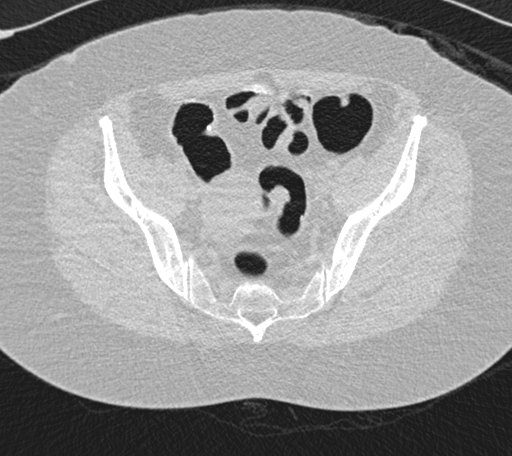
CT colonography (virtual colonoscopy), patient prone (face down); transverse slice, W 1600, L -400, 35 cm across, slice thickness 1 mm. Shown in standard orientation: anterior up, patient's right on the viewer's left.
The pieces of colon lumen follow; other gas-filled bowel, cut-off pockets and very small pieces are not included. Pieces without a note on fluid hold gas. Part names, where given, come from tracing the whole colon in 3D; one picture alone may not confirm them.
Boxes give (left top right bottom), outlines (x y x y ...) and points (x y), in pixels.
Level: about 8 cm below the top of the iliac crests. Colon lumen: 4 pieces.
Sigmoid colon, on the patient's right, at outline (194 103 206 106 212 114 211 121 200 133 219 138 229 154 229 167 208 180 197 174 183 146 173 133 175 119 181 107): 2.6 cm wide, gas, with bright residue at its wall. Rectosigmoid region, near the midline, at (235 254 265 274): 1.2 cm wide. Sigmoid colon, near the midline, at outline (276 167 289 170 297 175 303 183 304 209 303 213 299 215 297 228 291 233 284 233 280 228 280 219 283 216 285 205 291 201 290 191 279 183 268 190 263 188 260 183 261 172 267 168 271 170): 1.3 cm wide. Sigmoid colon, on the patient's left, at (313 94 371 152): 3.0 cm wide.